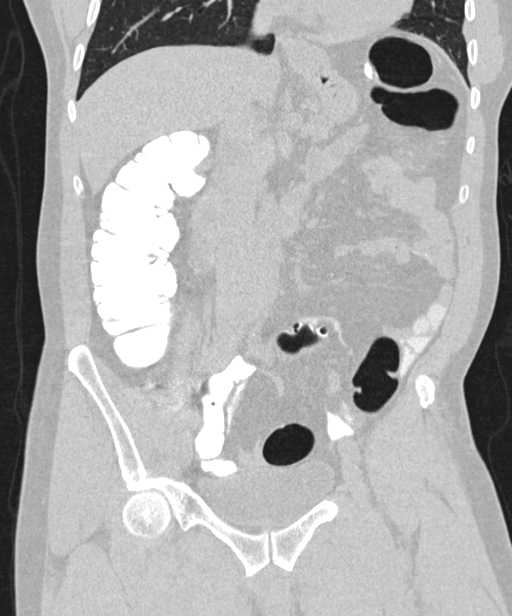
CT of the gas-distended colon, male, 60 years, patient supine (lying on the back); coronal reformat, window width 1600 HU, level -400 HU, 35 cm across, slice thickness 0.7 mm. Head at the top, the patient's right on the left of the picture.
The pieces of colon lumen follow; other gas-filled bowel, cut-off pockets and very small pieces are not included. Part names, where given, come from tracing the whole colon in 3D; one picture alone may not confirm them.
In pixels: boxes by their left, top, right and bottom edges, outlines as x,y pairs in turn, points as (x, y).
The open lumen of the colon shows in 6 places.
| Part | Side | Place | Width | Content |
| --- | --- | --- | --- | --- |
| hepatic flexure running into the ascending colon | on the patient's right | outline (179,131,193,132,208,143,206,154,192,169,204,182,192,193,194,178,190,176,188,195,180,195,169,185,171,206,166,211,155,207,155,217,172,218,178,233,170,251,147,254,149,265,167,262,172,266,175,280,170,286,158,287,158,295,166,296,170,302,171,314,164,352,151,363,135,366,121,359,114,343,117,337,137,329,109,332,103,323,112,317,102,318,97,240,100,231,113,233,101,225,101,215,106,193,123,167,134,162,148,144) | 4.1 cm | filled with fluid, contrast-tagged, about 960 HU |
| sigmoid colon | near the midline | (l=263, t=424, r=313, b=464) | 2.4 cm | gas-filled, no fluid |
| sigmoid colon | on the patient's left | outline (295,324,299,324,300,326,303,324,301,326,307,328,309,326,316,326,320,331,321,329,323,329,324,332,315,335,314,339,312,340,313,341,302,344,294,352,290,352,289,350,283,349,278,340,283,331,294,331) | 1.4 cm | gas, with bright residue at its wall |
| sigmoid-descending junction | on the patient's left | (l=353, t=337, r=398, b=410) | 2.1 cm | gas only |
| left colic (splenic) flexure | on the patient's left | (l=369, t=37, r=431, b=87) | 3.1 cm | filled with gas |
| descending colon near the left colic (splenic) flexure | on the patient's left | (l=371, t=88, r=457, b=129) | 2.6 cm | gas only |